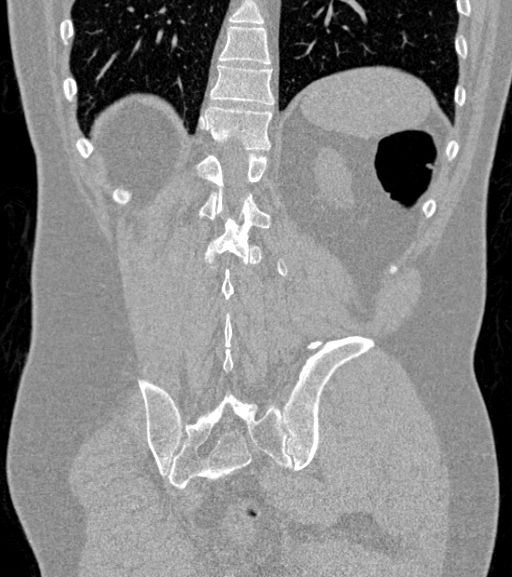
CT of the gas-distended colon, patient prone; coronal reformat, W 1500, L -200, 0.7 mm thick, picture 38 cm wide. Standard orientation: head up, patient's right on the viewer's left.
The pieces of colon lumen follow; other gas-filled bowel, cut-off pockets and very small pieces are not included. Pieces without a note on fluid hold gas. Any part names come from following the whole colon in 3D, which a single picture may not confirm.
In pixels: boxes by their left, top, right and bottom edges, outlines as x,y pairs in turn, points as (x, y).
One piece of colon lumen.
1. Descending colon, on the patient's left: (l=375, t=131, r=435, b=206); 3.7 cm wide.